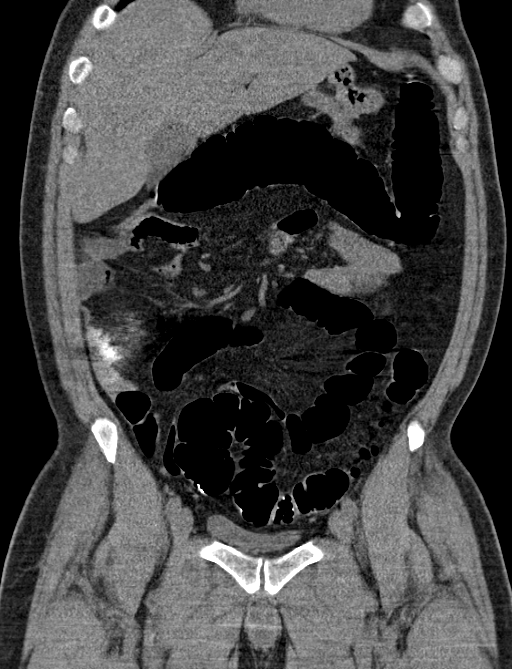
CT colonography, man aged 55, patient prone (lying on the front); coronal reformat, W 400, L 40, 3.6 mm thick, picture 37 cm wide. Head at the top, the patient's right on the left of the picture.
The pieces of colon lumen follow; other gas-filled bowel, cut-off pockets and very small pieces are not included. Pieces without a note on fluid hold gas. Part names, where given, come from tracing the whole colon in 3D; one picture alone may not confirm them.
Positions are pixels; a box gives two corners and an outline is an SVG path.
Colon lumen: 9 pieces.
1. Transverse colon, across the midline: outline M400 109L429 112L435 120L436 151L428 154L439 159L441 181L434 212L427 214L437 222L426 238L369 232L304 181L256 182L229 201L188 211L177 203L174 209L164 206L167 179L201 146L214 137L227 145L237 128L254 127L259 117L269 116L276 125L312 124L348 146L356 163L373 167L399 220L393 155Z; 4.2 cm wide.
2. Sigmoid colon, on the patient's right: outline M221 394L233 395L238 411L242 410L244 400L251 406L263 404L268 412L263 423L276 426L277 444L269 453L270 458L266 454L259 456L268 464H247L251 455L247 452L253 444L246 443L251 436L240 440L236 423L231 429L226 428L228 445H215L214 449L228 453L221 460L231 461L229 479L222 490L209 493L195 477L186 475L188 470L179 464L175 452L179 445L189 442L179 435L183 410L199 400L214 404L215 397Z; 3.3 cm wide.
3. Sigmoid colon, near the midline: outline M251 467L269 472L268 479L255 482L257 489L260 491L265 486L273 485L277 493L275 500L271 503L266 520L259 523L253 518L248 520L243 514V508L236 501V497L242 494L245 486L242 485L237 489L233 487L238 476Z; 2.0 cm wide.
4. Sigmoid colon, on the patient's left: x1=283 y1=498 x2=292 y2=518; 0.6 cm wide.
5. Sigmoid colon, on the patient's left: x1=294 y1=484 x2=309 y2=511; 0.7 cm wide.
6. Sigmoid colon, on the patient's left: outline M334 470L342 473L347 478L346 487L341 493L338 494L336 491L334 492V500L330 505L325 503L322 507H320L312 500L308 478L321 475L325 480L329 481L330 477L328 474L330 471Z; 1.7 cm wide.
7. Sigmoid-descending junction, on the patient's left: outline M403 351H413L417 353L425 369L421 373L423 381L419 386L406 389L412 393L410 397L407 399L398 397V401L392 399L389 396V392L391 393L393 391L391 388L392 384H399V381L395 377L397 373L395 362L399 354Z; 1.9 cm wide.
8. Left colic (splenic) flexure running into the transverse colon, on the patient's left: x1=402 y1=83 x2=429 y2=99; 1.1 cm wide.
9. Transverse colon near the left colic (splenic) flexure, on the patient's left: x1=402 y1=100 x2=430 y2=106; 0.4 cm wide.